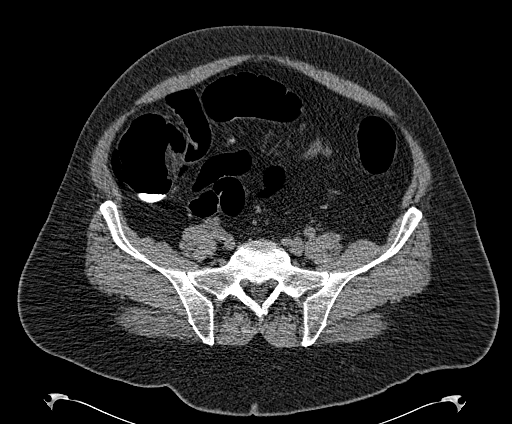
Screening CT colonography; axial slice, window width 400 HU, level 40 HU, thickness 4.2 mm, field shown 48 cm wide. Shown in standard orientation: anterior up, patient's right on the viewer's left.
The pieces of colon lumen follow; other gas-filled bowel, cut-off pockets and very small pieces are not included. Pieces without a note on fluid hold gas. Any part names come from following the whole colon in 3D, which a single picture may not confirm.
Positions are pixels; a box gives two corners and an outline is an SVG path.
Position: supine (lying on the back), as the fluid layers on the posterior side.
Height: about 5 cm below the iliac crests. 5 separate pieces of colon lumen.
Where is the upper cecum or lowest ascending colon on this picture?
On the patient's right, x1=113 y1=155 x2=119 y2=174, 0.5 cm wide; on the patient's right, x1=122 y1=115 x2=169 y2=201, 3.9 cm wide, fluid fills about 5%, tagged (740 HU), up to 10 mm deep, fluid at x1=138 y1=191 x2=163 y2=201.
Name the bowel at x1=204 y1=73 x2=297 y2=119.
Sigmoid colon, 3.7 cm wide.
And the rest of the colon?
Cecum, on the patient's right, x1=168 y1=126 x2=180 y2=148, 0.7 cm wide.
Sigmoid colon near the descending colon, on the patient's left, x1=359 y1=118 x2=394 y2=171, 3.3 cm wide.